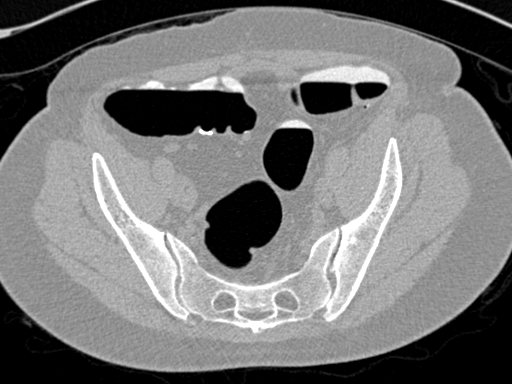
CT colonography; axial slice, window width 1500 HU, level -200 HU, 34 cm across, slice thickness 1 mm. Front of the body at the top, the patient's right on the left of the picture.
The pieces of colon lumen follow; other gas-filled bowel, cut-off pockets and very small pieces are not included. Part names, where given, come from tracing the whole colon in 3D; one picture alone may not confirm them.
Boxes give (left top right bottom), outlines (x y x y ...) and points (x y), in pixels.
Position: prone (face down), as the fluid layers on the anterior side.
Level: about 7 cm below the top of the iliac crests. 4 separate pieces of colon lumen.
1. Stretch from the ascending colon to the cecum, on the patient's right: (104 77 255 135); 3.5 cm wide; 15% of it is fluid, contrast-tagged, about 440 HU, up to 11 mm deep, fluid at (133 77 244 93).
2. Sigmoid colon, near the midline: (205 181 281 266); 3.9 cm wide; gas-filled, no fluid.
3. Sigmoid colon, near the midline: (264 121 312 189); 2.9 cm wide; about 10% fluid, tagged (460 HU), up to 7 mm deep, fluid at (278 121 311 130).
4. Sigmoid colon, on the patient's left: (300 66 388 113); 2.8 cm wide; about 40% fluid, contrast-tagged, about 430 HU, up to 14 mm deep, fluid at (300 66 388 86).